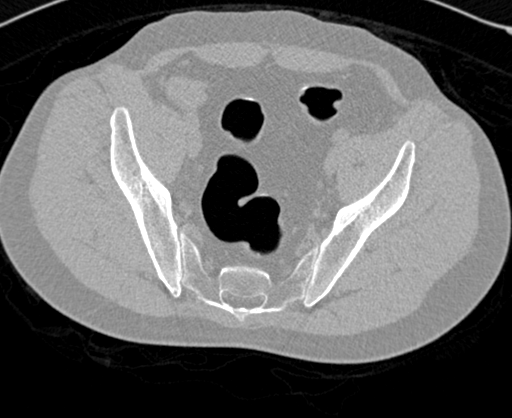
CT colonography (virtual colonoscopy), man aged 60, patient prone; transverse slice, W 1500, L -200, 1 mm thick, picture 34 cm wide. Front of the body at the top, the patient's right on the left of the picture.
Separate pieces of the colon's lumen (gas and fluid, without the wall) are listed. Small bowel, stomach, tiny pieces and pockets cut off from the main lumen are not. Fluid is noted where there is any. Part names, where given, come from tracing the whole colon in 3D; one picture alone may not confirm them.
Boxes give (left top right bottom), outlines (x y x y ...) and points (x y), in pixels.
Level: about 9 cm below the top of the iliac crests. 3 separate pieces of colon lumen.
1. Rectum near the sigmoid colon, near the midline: (202 156 279 251); 2.7 cm wide.
2. Sigmoid colon, near the midline: (222 100 262 138); 2.3 cm wide.
3. Sigmoid colon, on the patient's left: (300 88 340 118); 1.7 cm wide.